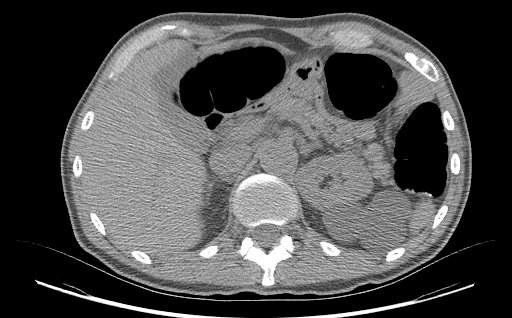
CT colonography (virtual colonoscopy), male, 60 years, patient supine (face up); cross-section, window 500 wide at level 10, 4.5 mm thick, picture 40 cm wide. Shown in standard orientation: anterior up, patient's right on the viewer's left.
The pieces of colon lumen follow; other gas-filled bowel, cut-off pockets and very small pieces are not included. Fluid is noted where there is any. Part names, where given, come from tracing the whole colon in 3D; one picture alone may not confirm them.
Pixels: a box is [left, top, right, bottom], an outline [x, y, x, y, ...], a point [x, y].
The slice lies about 14 cm above the iliac crests. Colon lumen: 3 pieces.
Transverse colon running into the right colic (hepatic) flexure, on the patient's right, at [181, 49, 283, 114]: 3.6 cm wide. Transverse colon near the left colic (splenic) flexure, on the patient's left, at [325, 54, 394, 118]: 4.0 cm wide. Descending colon running into the left colic (splenic) flexure, on the patient's left, at [395, 104, 446, 195]: 3.2 cm wide.